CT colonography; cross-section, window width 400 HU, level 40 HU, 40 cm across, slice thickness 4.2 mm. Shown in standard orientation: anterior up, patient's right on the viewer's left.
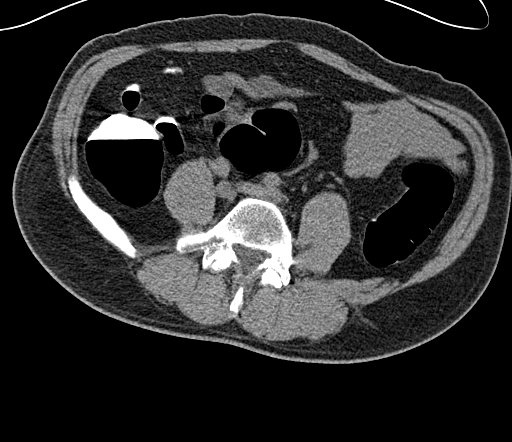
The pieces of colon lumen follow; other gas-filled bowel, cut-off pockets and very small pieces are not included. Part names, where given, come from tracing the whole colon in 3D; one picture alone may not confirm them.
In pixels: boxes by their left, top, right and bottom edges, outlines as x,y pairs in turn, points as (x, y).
Position: prone (face down), as the fluid layers on the anterior side.
Height: at the top of the iliac crests. Colon lumen: 3 pieces.
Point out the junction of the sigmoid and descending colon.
On the patient's left, outline (413,166,444,172,452,182,449,202,435,224,426,227,428,232,417,244,410,236,407,239,414,247,404,257,396,256,384,264,373,263,364,249,368,226,379,224,379,218,412,188,406,182,405,173), 3.2 cm wide, no fluid.
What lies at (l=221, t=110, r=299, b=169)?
Sigmoid colon, 2.9 cm wide, gas-filled, no fluid.
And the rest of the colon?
Cecum, on the patient's right, (l=87, t=115, r=162, b=204), 5.5 cm wide, about 25% fluid, tagged (770 HU), up to 21 mm deep, fluid at (l=89, t=115, r=156, b=141).